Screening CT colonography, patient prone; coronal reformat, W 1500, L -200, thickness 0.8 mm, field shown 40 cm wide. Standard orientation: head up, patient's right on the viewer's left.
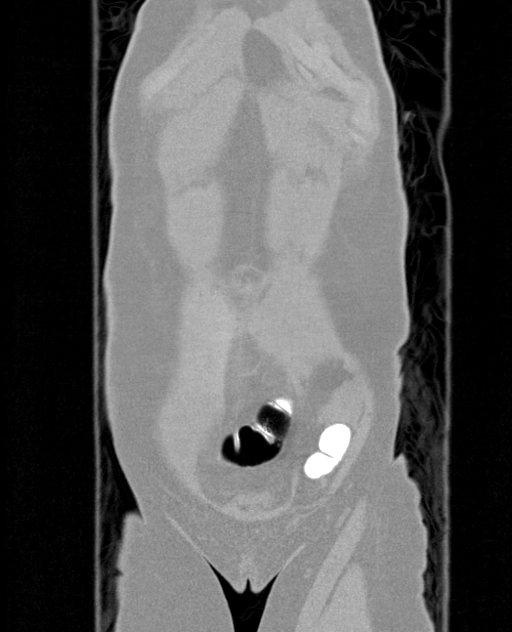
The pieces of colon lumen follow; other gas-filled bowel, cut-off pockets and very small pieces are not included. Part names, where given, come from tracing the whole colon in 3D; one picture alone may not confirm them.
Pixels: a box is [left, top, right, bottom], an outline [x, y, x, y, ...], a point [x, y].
The open lumen of the colon shows in 2 places.
| Part | Side | Place | Width | Content |
| --- | --- | --- | --- | --- |
| transverse colon | near the midline | outline [276, 399, 286, 399, 291, 407, 287, 412, 281, 435, 273, 439, 274, 443, 279, 441, 276, 444, 278, 451, 271, 458, 255, 464, 239, 464, 227, 458, 223, 453, 225, 440, 235, 436, 245, 426, 257, 428, 260, 413, 265, 407, 273, 405] | 2.8 cm | about 5% fluid, tagged (540 HU), fluid at [268, 401, 289, 415] |
| sigmoid colon | on the patient's left | outline [333, 425, 344, 425, 349, 429, 349, 444, 331, 470, 318, 476, 309, 476, 304, 470, 304, 465, 312, 455, 322, 452, 319, 448, 320, 435, 326, 428] | 2.3 cm | fluid-filled, almost no gas, tagged bright, near 1200 HU |